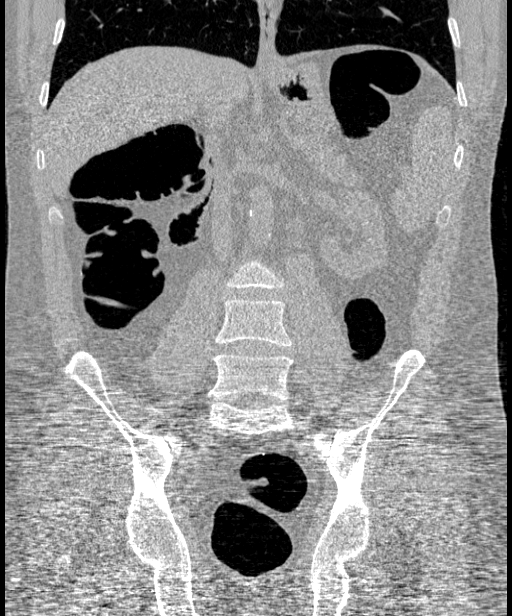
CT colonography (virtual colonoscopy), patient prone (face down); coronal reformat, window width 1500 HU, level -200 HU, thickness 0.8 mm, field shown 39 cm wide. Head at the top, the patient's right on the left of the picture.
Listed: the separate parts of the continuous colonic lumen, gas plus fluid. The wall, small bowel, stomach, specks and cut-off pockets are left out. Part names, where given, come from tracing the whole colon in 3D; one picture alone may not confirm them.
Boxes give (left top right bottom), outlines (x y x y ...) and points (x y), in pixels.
The open lumen of the colon shows in 6 places.
Colonic loop, on the patient's right, at (70 124 204 199): 4.4 cm wide, gas-filled, no fluid. Colonic loop, on the patient's right, at outline (75 202 128 208 131 215 122 222 144 220 158 240 154 252 141 248 140 255 157 261 151 274 163 275 161 292 118 328 95 322 85 300 115 309 135 307 114 298 88 294 83 288 83 269 92 263 87 258 103 254 101 250 86 251 90 238 100 233 113 237 118 232 109 224 86 232 77 222): 4.1 cm wide, no fluid. Colonic loop, near the midline, at (212 502 291 575): 4.5 cm wide, gas, with bright residue at its wall. Colonic loop, near the midline, at outline (273 453 291 459 305 477 302 481 306 483 304 494 296 503 297 506 290 511 276 510 251 494 256 492 254 488 269 485 266 476 257 478 241 476 241 467 247 460 259 454): 2.7 cm wide, gas, with bright residue at its wall. Colonic loop, on the patient's left, at (330 50 419 137): 3.5 cm wide, no fluid. Colonic loop, on the patient's left, at (345 299 384 359): 2.7 cm wide, gas only.